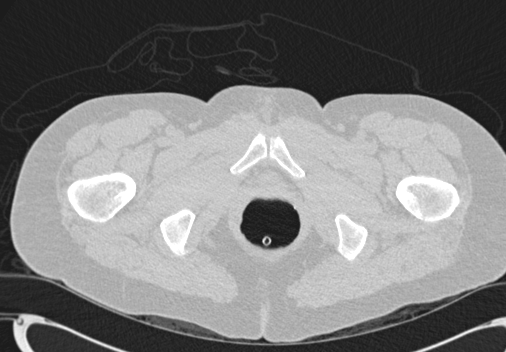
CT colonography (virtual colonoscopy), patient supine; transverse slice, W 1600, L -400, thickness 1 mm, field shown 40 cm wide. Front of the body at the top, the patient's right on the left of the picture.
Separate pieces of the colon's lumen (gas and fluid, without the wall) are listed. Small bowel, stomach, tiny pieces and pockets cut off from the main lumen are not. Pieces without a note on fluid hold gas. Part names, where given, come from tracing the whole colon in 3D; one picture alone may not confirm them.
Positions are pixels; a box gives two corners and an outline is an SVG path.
Level: about 20 cm below the top of the iliac crests. The open lumen of the colon shows in one place.
| Part | Side | Place | Width |
| --- | --- | --- | --- |
| rectum | near the midline | x1=241 y1=200 x2=299 y2=247 | 2.8 cm |